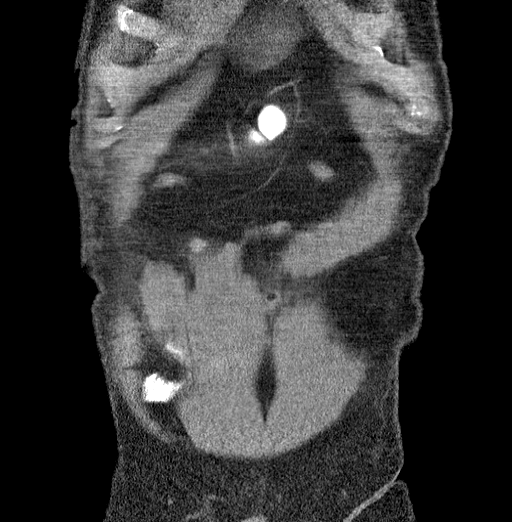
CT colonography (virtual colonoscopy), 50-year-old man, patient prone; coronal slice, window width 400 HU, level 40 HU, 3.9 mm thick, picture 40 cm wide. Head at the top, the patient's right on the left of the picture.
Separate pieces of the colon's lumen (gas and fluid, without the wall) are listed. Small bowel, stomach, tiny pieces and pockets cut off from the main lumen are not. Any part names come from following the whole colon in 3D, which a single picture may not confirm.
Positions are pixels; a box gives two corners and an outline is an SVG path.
The open lumen of the colon shows in one place.
1. Transverse colon, near the midline: x1=260 y1=107 x2=284 y2=137; 1.9 cm wide; fluid-filled, almost no gas, tagged (930 HU).